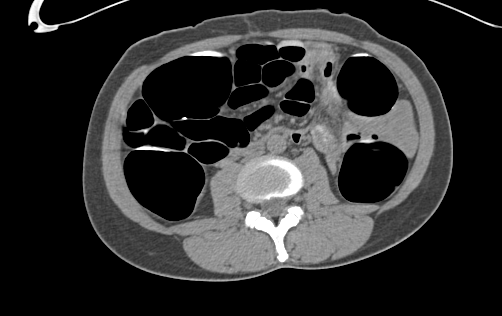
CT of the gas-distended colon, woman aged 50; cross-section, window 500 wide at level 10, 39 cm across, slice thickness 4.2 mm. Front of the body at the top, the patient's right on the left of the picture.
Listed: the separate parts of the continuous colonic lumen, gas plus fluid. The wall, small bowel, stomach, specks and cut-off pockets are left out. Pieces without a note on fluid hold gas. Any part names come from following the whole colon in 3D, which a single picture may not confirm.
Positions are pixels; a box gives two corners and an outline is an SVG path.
Patient prone: fluid settles along the anterior wall.
Height: about 4 cm above the iliac crests. 4 separate pieces of colon lumen.
| Part | Side | Place | Width | Content |
| --- | --- | --- | --- | --- |
| ascending colon | on the patient's right | x1=125 y1=151 x2=203 y2=219 | 4.8 cm | gas-filled; some tagged residue lies along the wall |
| transverse colon | on the patient's right | x1=143 y1=52 x2=230 y2=118 | 4.6 cm | under 5% fluid, contrast-tagged, about 500 HU, up to 5 mm deep, fluid at x1=190 y1=52 x2=217 y2=58 |
| transverse colon | on the patient's left | x1=338 y1=57 x2=395 y2=114 | 3.7 cm | gas-filled; some tagged residue lies along the wall |
| descending colon | on the patient's left | x1=339 y1=144 x2=406 y2=201 | 3.9 cm | gas |